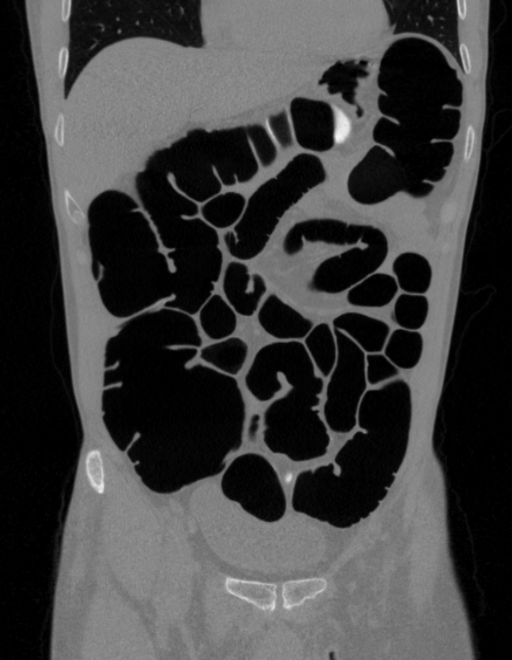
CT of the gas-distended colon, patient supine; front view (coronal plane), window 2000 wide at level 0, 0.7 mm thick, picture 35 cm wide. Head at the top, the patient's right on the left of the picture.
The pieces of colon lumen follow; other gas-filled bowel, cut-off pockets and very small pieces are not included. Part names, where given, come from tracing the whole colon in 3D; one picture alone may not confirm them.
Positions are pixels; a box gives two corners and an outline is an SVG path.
The open lumen of the colon shows in 7 places.
1. Transverse colon running into the right colic (hepatic) flexure, on the patient's right: outline M280 117L292 126V138L272 143L268 162L248 141L256 169L243 180L234 172L233 182L224 183L211 164L219 190L205 199L189 196L174 173L166 172L172 189L196 207L179 217L198 219L216 234L220 267L200 306L193 313L167 306L176 299L172 292L131 314H113L99 288L103 264L97 262L96 278L93 272L92 202L109 191L131 199L136 206L130 211L147 221L156 252L173 274L177 267L169 253L176 248L164 244L145 207L139 174L156 153L191 132L240 128L247 136L256 126L267 135Z; 4.3 cm wide; almost all gas.
2. Cecum, on the patient's right: x1=103 y1=309 x2=243 y2=492; 6.8 cm wide; filled with gas.
3. Sigmoid colon, near the midline: x1=222 y1=454 x2=284 y2=520; 3.3 cm wide; no fluid.
4. Sigmoid colon, near the midline: outline M291 342L303 346L312 375L321 381L315 394L317 402L310 410L317 411L328 439L323 453L306 459H293L285 452L273 451L265 440L266 413L294 388L286 374L281 370L275 372L279 388L266 399L256 396L246 379L258 352L265 346Z; 3.5 cm wide; no fluid.
5. Transverse colon, on the patient's left: x1=291 y1=98 x2=350 y2=150; 2.8 cm wide; fluid fills about 20%, contrast-tagged, about 750 HU, fluid at x1=332 y1=110 x2=350 y2=141.
6. Sigmoid colon near the descending colon, on the patient's left: outline M398 381L408 390L407 438L398 467L391 473L389 485L383 487L386 492L377 505L344 527L295 509L293 497L299 476L331 465V472L338 477L342 468L336 458L341 449L357 433H368L359 420L365 394Z; 3.6 cm wide; no fluid.
7. Left colic (splenic) flexure running into the transverse colon, on the patient's left: outline M404 39L432 44L461 85L460 103L441 105L442 110L459 112L455 134L429 140L431 144L450 143L452 152L440 178L421 180L431 186L427 192L415 194L400 189L381 200L363 203L350 192L349 180L355 167L375 146L390 157L396 156L390 146L376 141L374 130L382 118L400 124L379 107L380 96L388 95L379 86L378 78L387 50Z; 4.6 cm wide; gas-filled, no fluid.